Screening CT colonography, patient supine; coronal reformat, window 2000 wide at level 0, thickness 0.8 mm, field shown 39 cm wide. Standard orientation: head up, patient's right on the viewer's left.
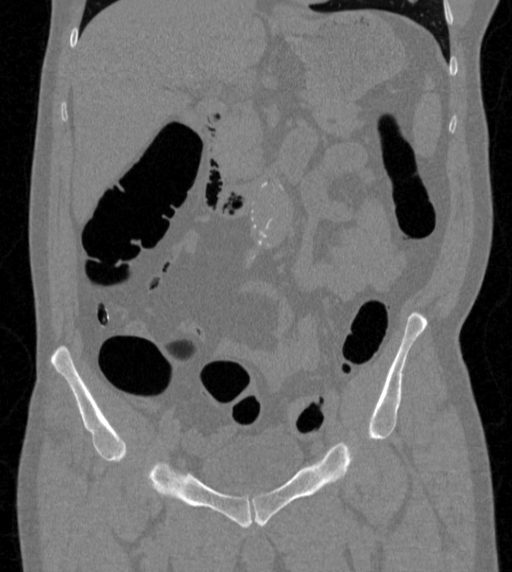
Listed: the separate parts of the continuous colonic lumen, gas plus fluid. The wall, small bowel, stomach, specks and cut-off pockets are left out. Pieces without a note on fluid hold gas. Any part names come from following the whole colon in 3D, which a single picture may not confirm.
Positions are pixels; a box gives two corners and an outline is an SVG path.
The open lumen of the colon shows in 8 places.
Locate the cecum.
On the patient's right, x1=99 y1=337 x2=169 y2=394, 4.1 cm wide; on the patient's right, x1=161 y1=337 x2=196 y2=360, 1.8 cm wide, part gas, part fluid.
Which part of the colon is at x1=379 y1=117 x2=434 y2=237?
Descending colon near the left colic (splenic) flexure, 2.7 cm wide.
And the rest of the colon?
Ascending colon near the hepatic flexure, on the patient's right, outline M172 123L189 128L201 142L195 176L185 197L177 207L169 204L171 216L161 214L168 226L153 246H143L140 238L129 240L139 248L138 252L129 259L119 257L113 264L115 268L127 266L125 278L107 284L92 280L86 270L87 262H102L89 255L83 245L86 225L108 190L116 186L125 192L120 180Z, 4.2 cm wide.
Sigmoid colon, near the midline, x1=201 y1=361 x2=248 y2=402, 2.8 cm wide.
Sigmoid colon, near the midline, x1=233 y1=397 x2=258 y2=423, 1.6 cm wide.
Sigmoid colon, on the patient's left, x1=297 y1=404 x2=322 y2=431, 1.5 cm wide.
Junction of the sigmoid and descending colon, on the patient's left, x1=343 y1=302 x2=386 y2=362, 2.4 cm wide.